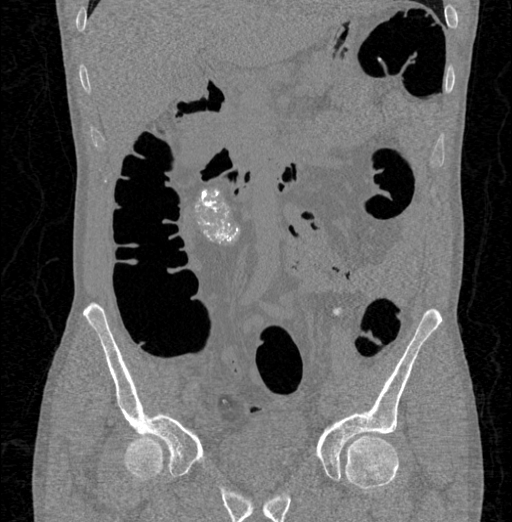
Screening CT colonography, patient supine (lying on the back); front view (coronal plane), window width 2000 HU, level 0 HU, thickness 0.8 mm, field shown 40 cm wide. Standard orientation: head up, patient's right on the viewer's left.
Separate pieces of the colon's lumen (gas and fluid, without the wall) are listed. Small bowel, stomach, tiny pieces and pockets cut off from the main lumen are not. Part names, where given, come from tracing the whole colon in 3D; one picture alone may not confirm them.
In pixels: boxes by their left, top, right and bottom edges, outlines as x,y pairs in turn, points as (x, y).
7 separate pieces of colon lumen.
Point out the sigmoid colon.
Sigmoid colon near the rectum, near the midline, (l=256, t=327, r=301, b=393), 3.4 cm wide, filled with gas; on the patient's left, outline (358,338,365,338,379,347,373,354,364,355,358,350,356,346,355,343), 1.1 cm wide, gas only.
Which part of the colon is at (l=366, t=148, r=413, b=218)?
Transverse colon, 2.4 cm wide, filled with gas.
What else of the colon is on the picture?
Ascending colon, on the patient's right, outline (144,132,169,147,163,184,178,198,177,219,164,217,161,223,177,226,167,239,181,238,177,249,187,261,166,271,194,274,197,290,189,299,200,302,209,320,201,348,168,356,145,350,144,340,134,341,113,280,115,264,139,262,116,257,118,248,140,245,117,243,113,220,122,207,115,200,117,181,130,179,121,173,125,158,146,159,134,148), 5.5 cm wide, no fluid.
Transverse colon, on the patient's right, outline (204,189,209,191,220,190,219,196,211,199,221,200,230,208,228,221,241,229,234,242,218,243,210,241,201,233,194,216,194,205,200,198,200,192), 2.5 cm wide, filled with fluid, tagged bright, near 350 HU.
Descending colon running into the splenic flexure, on the patient's left, (l=358, t=9, r=444, b=95), 3.2 cm wide, gas-filled; some tagged residue lies along the wall.
Sigmoid-descending junction, on the patient's left, (l=361, t=299, r=399, b=344), 2.4 cm wide, filled with gas.